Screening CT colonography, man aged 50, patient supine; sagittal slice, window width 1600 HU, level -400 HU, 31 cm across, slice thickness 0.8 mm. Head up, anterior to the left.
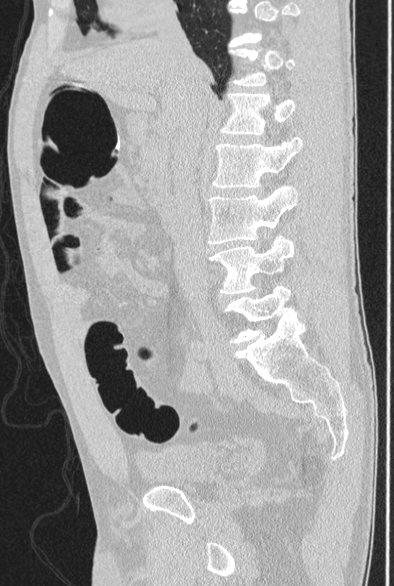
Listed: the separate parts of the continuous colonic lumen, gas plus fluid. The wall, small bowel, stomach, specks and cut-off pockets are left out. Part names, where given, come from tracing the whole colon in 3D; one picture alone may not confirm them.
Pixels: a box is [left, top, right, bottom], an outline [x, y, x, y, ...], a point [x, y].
The plane lies 3 cm right of the midline. The open lumen of the colon shows in 2 places.
Colonic loop at [41, 86, 116, 186]: 4.8 cm wide, gas-filled; some tagged residue lies along the wall. Colonic loop at outline [98, 322, 116, 326, 122, 340, 113, 343, 112, 348, 125, 350, 124, 369, 131, 371, 135, 387, 145, 392, 153, 408, 167, 406, 175, 411, 178, 426, 165, 441, 154, 442, 142, 431, 138, 434, 124, 430, 116, 421, 122, 409, 111, 412, 105, 406, 85, 351, 88, 332]: 2.8 cm wide, gas-filled, no fluid.